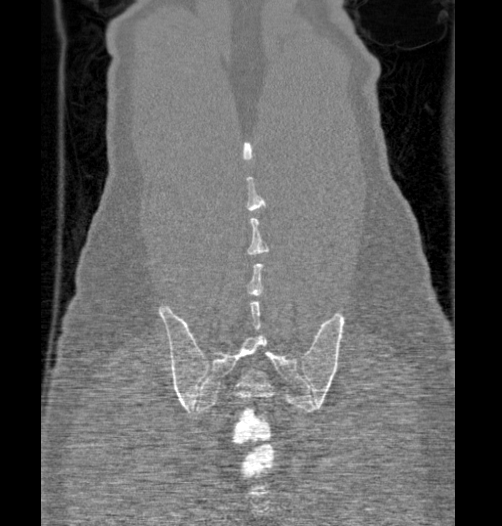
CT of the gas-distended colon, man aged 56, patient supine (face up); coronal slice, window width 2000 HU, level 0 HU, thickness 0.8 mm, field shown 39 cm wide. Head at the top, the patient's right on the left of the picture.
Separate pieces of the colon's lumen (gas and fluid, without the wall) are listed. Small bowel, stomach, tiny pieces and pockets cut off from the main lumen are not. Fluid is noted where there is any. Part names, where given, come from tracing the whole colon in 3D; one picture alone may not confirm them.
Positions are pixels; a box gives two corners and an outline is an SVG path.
The open lumen of the colon shows in 2 places.
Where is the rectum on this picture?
Rectum near the sigmoid colon, near the midline, x1=232 y1=408 x2=271 y2=442, 2.0 cm wide, filled with fluid, tagged bright, near 960 HU; near the midline, x1=241 y1=444 x2=273 y2=476, 1.8 cm wide, filled with fluid, contrast-tagged, about 920 HU.